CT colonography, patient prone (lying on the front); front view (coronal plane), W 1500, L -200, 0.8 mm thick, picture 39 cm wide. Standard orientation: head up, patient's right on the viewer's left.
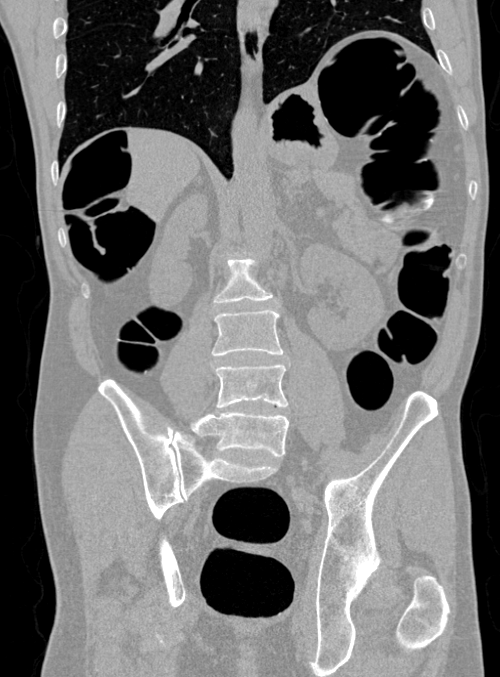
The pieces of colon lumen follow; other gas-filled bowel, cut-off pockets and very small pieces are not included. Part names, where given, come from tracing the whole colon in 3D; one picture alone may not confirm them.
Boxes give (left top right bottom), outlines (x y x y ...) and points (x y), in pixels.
Colon lumen: 13 pieces.
1. Loop of colon, on the patient's right: (63 131 130 209); 4.0 cm wide; no fluid.
2. Loop of colon, on the patient's right: outline (130 207 154 222 151 242 134 265 125 267 123 275 111 280 101 279 74 255 69 236 72 224 66 222 65 216 72 215 86 223 92 246 104 255 106 248 98 243 95 220 107 214 125 212); 3.7 cm wide; no fluid.
3. Loop of colon, on the patient's right: outline (106 199 115 199 117 200 117 202 113 207 98 214 89 215 85 213 87 209); 0.8 cm wide; no fluid.
4. Loop of colon, on the patient's right: (119 342 157 371); 2.0 cm wide; filled with gas.
5. Loop of colon, on the patient's right: outline (131 321 140 326 153 339 154 342 122 339 120 336 121 330 127 323); 1.4 cm wide; no fluid.
6. Loop of colon, on the patient's right: (138 307 181 339); 2.2 cm wide; no fluid.
7. Rectum, near the midline: (200 549 293 617); 5.0 cm wide; gas-filled, no fluid.
8. Loop of colon, near the midline: (213 488 289 542); 4.2 cm wide; filled with gas.
9. Loop of colon, on the patient's left: outline (377 38 401 48 393 49 397 56 405 58 396 64 397 71 407 64 414 69 414 76 398 95 403 96 418 81 434 97 438 112 435 126 427 131 432 134 425 152 413 162 431 163 436 187 414 190 412 198 388 208 384 207 394 199 374 203 363 186 362 171 375 160 371 156 389 151 370 145 397 122 391 119 371 134 369 128 381 116 377 114 367 119 354 135 344 135 325 116 318 85 321 72 335 63 335 56 343 48 358 40); 5.4 cm wide; gas-filled, no fluid.
10. Loop of colon, on the patient's left: (347 351 392 409); 3.4 cm wide; gas only.
11. Loop of colon, on the patient's left: outline (400 310 428 325 436 336 429 352 417 363 410 363 404 353 400 355 400 361 395 361 379 346 378 338 381 330 385 331 390 340 393 339 387 324); 2.9 cm wide; gas only.
12. Loop of colon, on the patient's left: (398 245 450 318); 3.6 cm wide; no fluid.
13. Loop of colon, on the patient's left: (404 231 426 245); 1.0 cm wide; no fluid.